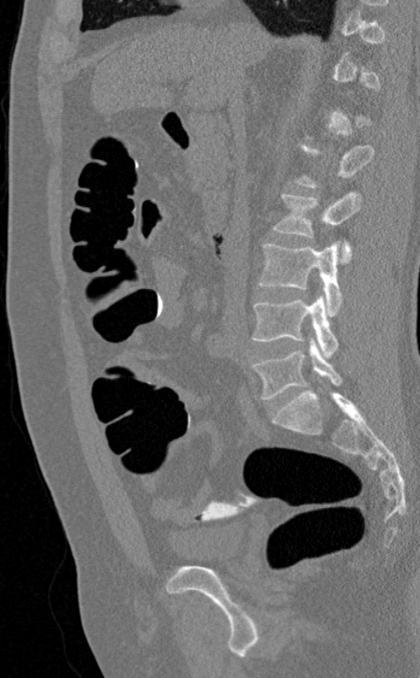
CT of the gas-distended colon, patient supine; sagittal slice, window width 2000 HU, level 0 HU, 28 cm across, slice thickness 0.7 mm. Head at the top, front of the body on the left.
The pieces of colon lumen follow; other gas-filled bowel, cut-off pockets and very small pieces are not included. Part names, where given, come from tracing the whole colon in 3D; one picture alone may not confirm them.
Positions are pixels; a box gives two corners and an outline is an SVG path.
The plane lies 2 cm right of the midline. 5 separate pieces of colon lumen.
Transverse colon running into the right colic (hepatic) flexure at outline M108 137L120 142L138 164L132 193L126 195L133 204L132 224L126 228L123 239H117L112 246L123 250L131 261L134 277L124 278L92 298L87 288L93 279L115 276L120 271H104V264L93 271L81 269L74 259V248L88 242L73 240L70 226L75 210L91 211L90 207L76 203L77 191L91 190L79 186V178L87 164H107L91 153L98 141Z: 2.7 cm wide, almost all gas. Cecum at outline M113 367L129 371L132 378L152 385L154 390H172L189 417L184 433L166 444L164 458L152 471L128 469L122 458L132 449L116 453L109 445L107 426L132 414L134 409L129 408L107 422L96 411L93 384L98 378H119L118 372L107 371Z: 3.4 cm wide, no fluid. Transverse colon at outline M141 289L152 290L160 295L162 302L160 315L148 322L137 324L125 339L120 341L105 339L94 327L93 320L96 314Z: 2.2 cm wide, fluid fills about 5%, tagged bright, near 970 HU, up to 5 mm deep, fluid at x1=156 y1=295 x2=162 y2=315. Upper rectum or lowest sigmoid colon at x1=244 y1=448 x2=360 y2=505: 3.4 cm wide, gas-filled, no fluid. Rectum at x1=267 y1=507 x2=363 y2=567: 2.9 cm wide, gas-filled, no fluid.